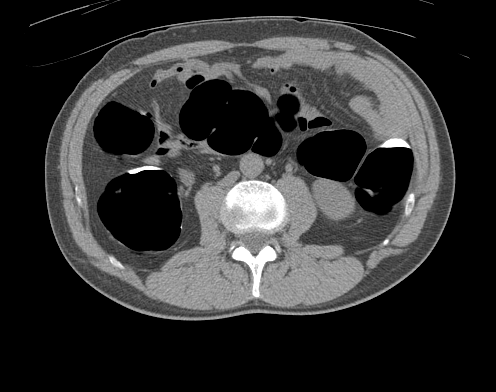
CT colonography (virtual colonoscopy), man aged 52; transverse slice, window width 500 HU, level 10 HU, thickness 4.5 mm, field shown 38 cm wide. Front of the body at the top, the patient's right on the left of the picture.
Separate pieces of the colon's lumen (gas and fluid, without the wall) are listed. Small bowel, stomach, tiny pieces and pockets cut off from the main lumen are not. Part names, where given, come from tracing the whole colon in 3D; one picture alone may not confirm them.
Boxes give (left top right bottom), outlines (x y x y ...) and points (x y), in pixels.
Patient prone (face down): fluid settles along the front wall.
Level: about 6 cm above the top of the iliac crests. 8 separate pieces of colon lumen.
1. Transverse colon, on the patient's right: (95 103 153 152); 3.2 cm wide; no fluid.
2. Ascending colon, on the patient's right: (98 166 180 249); 4.6 cm wide; a little fluid, contrast-tagged, about 810 HU, up to 7 mm deep, fluid at (127 166 159 174).
3. Sigmoid colon, near the midline: (181 81 279 154); 3.1 cm wide; no fluid.
4. Sigmoid colon, near the midline: (278 116 292 127); 0.6 cm wide; gas only.
5. Sigmoid colon, on the patient's left: (279 97 295 111); 1.0 cm wide; no fluid.
6. Sigmoid colon, on the patient's left: (306 131 365 180); 3.5 cm wide; filled with gas.
7. Descending colon, on the patient's left: outline (391 139 400 139 408 144 411 154 411 167 406 185 395 201 383 197 387 187 384 182 370 188 355 180 367 157); 3.0 cm wide; about 10% fluid, tagged (900 HU), up to 8 mm deep, fluid at (381 139 409 149).
8. Descending colon, on the patient's left: (357 191 371 205); 0.7 cm wide; filled with gas.